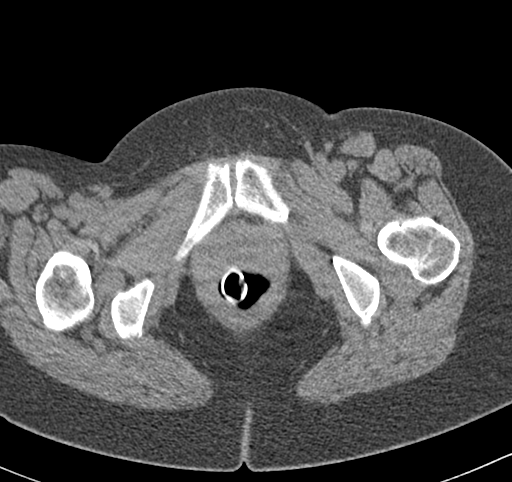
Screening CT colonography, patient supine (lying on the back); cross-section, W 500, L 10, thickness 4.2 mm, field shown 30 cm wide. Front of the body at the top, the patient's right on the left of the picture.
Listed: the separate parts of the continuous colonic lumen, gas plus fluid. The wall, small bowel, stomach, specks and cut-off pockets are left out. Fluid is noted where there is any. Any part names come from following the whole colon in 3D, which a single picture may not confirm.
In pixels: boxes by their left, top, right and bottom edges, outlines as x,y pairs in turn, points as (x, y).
Height: about 17 cm below the iliac crests. Colon lumen: one piece.
Rectum, near the midline, at (l=242, t=276, r=266, b=305): 0.8 cm wide, gas-filled; some tagged residue lies along the wall.